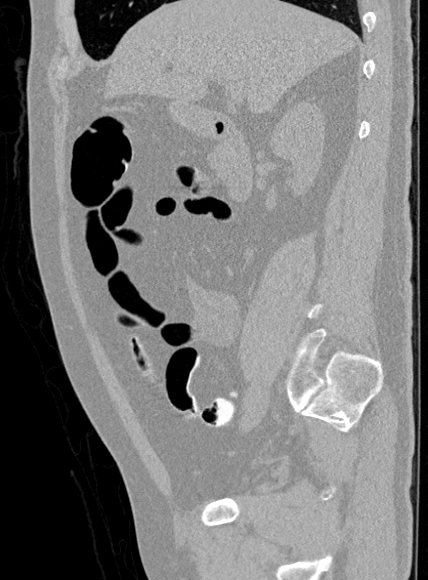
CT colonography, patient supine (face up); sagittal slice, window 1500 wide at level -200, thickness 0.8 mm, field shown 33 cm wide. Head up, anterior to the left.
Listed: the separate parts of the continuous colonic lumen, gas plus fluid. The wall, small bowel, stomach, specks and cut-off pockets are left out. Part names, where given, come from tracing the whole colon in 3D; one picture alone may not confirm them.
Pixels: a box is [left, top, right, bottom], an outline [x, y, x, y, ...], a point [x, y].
The plane lies 6 cm right of the midline. Colon lumen: one piece.
1. Transverse colon near the hepatic flexure: [71, 117, 130, 205]; 3.7 cm wide; filled with gas.